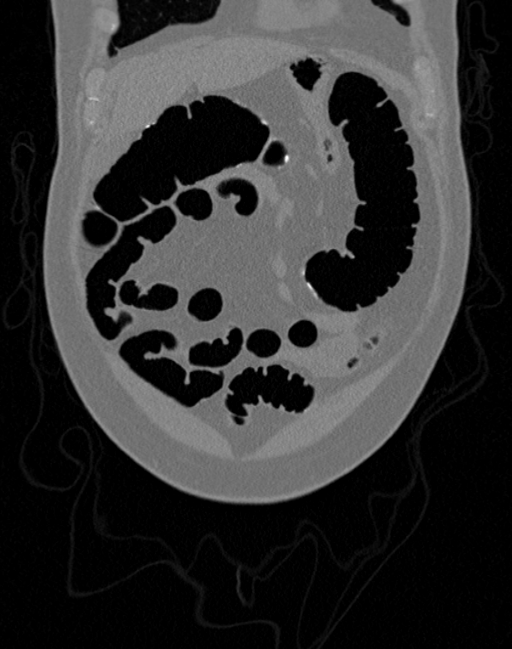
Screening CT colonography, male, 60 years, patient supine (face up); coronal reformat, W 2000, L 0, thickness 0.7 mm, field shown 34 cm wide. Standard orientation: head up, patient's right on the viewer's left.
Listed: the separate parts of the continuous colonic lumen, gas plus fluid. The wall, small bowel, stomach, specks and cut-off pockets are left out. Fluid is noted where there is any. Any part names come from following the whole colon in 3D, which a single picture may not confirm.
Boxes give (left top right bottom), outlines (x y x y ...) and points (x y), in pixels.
The open lumen of the colon shows in 5 places.
1. Loop of colon, on the patient's right: (83 211 116 245); 1.9 cm wide.
2. Loop of colon, on the patient's right: outline (207 96 227 98 266 126 268 135 257 156 252 161 246 159 223 167 192 184 183 184 174 175 175 190 171 195 158 203 140 195 146 208 131 218 119 220 106 212 95 200 96 187 133 143 142 138 143 131 155 125 170 107 184 107 186 117 191 119 190 105 195 101 204 103); 4.3 cm wide; gas, with bright residue at its wall.
3. Loop of colon, near the midline: outline (274 365 286 369 286 379 289 382 293 374 298 374 303 379 302 384 312 388 308 404 300 411 289 411 281 402 276 407 258 394 256 404 241 403 245 415 237 415 231 411 227 400 228 395 234 394 229 387 232 380 249 367 254 372 261 367 261 373 265 377 267 368); 1.9 cm wide.
4. Loop of colon, near the midline: (264 142 283 163); 1.1 cm wide.
5. Loop of colon, on the patient's left: outline (351 72 384 91 376 108 388 100 396 108 400 125 393 130 405 132 404 144 411 149 412 163 405 168 414 175 418 220 410 225 412 245 405 247 411 250 409 264 396 272 394 285 372 303 343 310 319 296 306 269 315 254 333 249 354 259 347 236 354 228 364 230 355 223 357 208 367 202 358 196 355 160 343 134 349 120 334 124 329 112 336 80); 3.5 cm wide; gas, with bright residue at its wall.